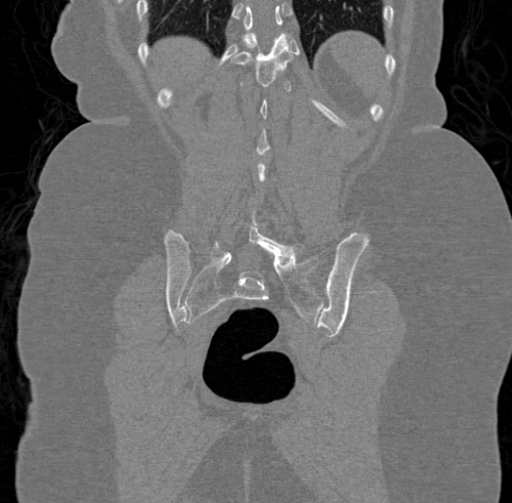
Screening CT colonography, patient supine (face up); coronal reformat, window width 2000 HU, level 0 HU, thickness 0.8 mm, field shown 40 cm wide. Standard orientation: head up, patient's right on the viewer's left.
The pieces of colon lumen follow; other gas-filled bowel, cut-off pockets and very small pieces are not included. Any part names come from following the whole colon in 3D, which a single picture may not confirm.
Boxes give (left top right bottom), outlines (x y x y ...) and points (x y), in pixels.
One piece of colon lumen.
1. Colonic loop, near the midline: (203 308 294 403); 3.8 cm wide; no fluid.